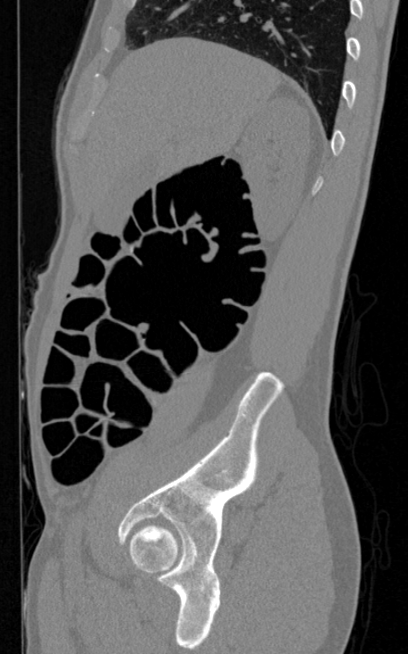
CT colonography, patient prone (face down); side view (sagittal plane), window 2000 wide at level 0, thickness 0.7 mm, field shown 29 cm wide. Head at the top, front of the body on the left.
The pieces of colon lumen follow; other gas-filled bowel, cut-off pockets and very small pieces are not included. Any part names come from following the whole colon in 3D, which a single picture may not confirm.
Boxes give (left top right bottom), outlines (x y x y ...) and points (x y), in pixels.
The plane lies 6 cm right of the midline. The open lumen of the colon shows in 3 places.
1. Loop of colon: outline (221 156 221 166 227 159 238 164 248 189 241 198 250 202 256 233 243 231 240 237 259 239 237 253 262 251 264 265 249 271 262 272 263 280 251 305 220 300 246 313 222 348 204 348 178 321 195 342 196 355 177 374 161 348 147 346 142 334 148 322 135 325 112 316 107 279 127 256 142 266 134 250 157 232 180 231 186 245 187 230 197 230 208 247 200 259 212 261 219 250 212 239 218 227 207 232 196 211 179 225 172 198 168 212 174 226 159 224 157 184); 5.1 cm wide; gas-filled, no fluid.
2. Loop of colon: (124 217 140 242); 1.1 cm wide; gas only.
3. Loop of colon: outline (149 190 151 198 151 217 155 225 144 231 142 230 136 219 133 208 135 202 141 197 143 197 145 193); 1.3 cm wide; gas-filled, no fluid.